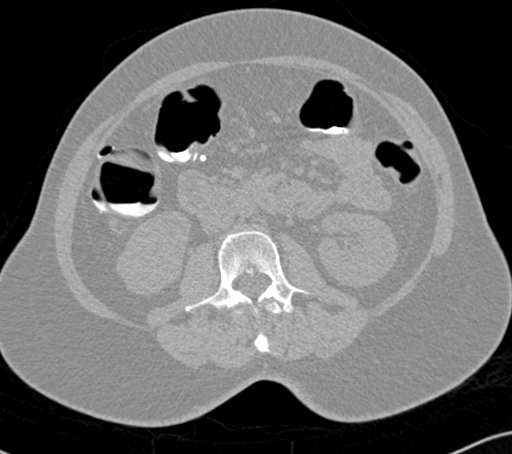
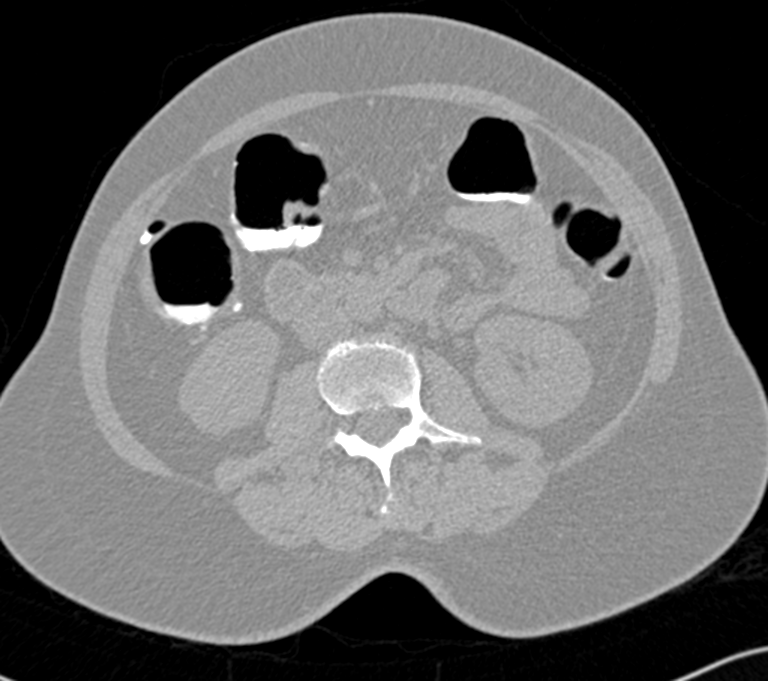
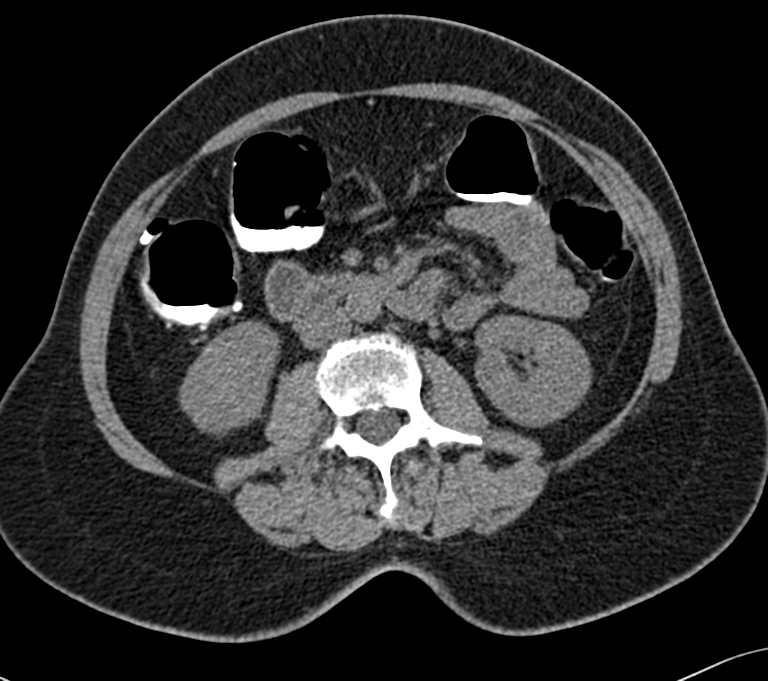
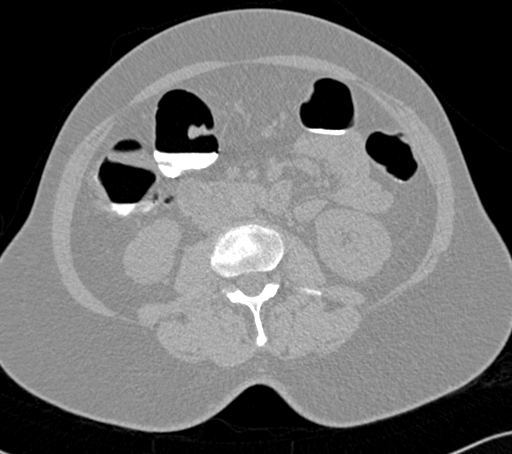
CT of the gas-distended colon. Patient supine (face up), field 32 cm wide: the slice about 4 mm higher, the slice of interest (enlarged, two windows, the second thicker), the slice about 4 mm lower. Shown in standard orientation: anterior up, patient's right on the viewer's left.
The slice lies about 5 cm above the top of the iliac crests.
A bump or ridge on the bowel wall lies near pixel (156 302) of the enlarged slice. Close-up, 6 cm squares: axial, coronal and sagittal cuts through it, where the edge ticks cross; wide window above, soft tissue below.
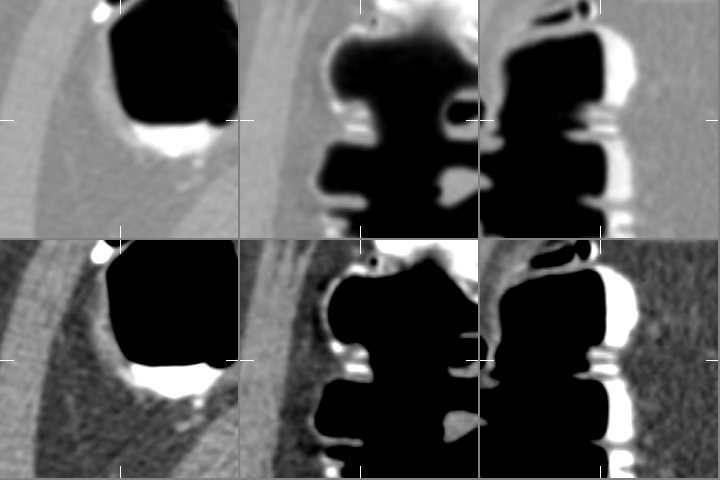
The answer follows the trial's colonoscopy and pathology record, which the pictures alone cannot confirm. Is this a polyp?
No polyp was recorded on CT or at colonoscopy, so this is likely a fold or residue.